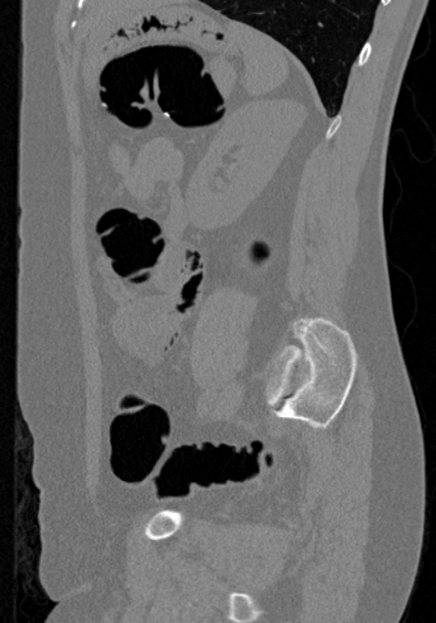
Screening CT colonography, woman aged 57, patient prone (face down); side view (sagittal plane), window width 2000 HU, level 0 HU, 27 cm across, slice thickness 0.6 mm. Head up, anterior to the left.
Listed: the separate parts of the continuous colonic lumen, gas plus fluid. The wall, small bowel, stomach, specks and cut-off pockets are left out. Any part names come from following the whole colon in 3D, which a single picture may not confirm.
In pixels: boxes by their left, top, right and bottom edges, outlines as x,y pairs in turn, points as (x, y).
The plane lies 6 cm left of the midline. Colon lumen: 6 pieces.
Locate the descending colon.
Descending colon running into the splenic flexure, (l=100, t=46, r=223, b=127), 3.2 cm wide, filled with gas; (l=254, t=244, r=266, b=257), 0.6 cm wide, gas-filled, no fluid.
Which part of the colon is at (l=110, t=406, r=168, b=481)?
Sigmoid colon, 3.1 cm wide, filled with gas.
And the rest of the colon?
Transverse colon, (l=97, t=209, r=163, b=275), 2.7 cm wide, gas-filled, no fluid.
Sigmoid colon near the descending colon, (l=122, t=398, r=142, b=406), 0.6 cm wide, gas only.
Sigmoid colon, outline (254,441,261,444,256,454,258,470,245,479,227,479,223,483,211,481,208,485,190,481,185,494,158,493,156,478,175,449,194,445,201,450,204,444,209,443,215,448,221,444,233,446,235,453,240,453,244,448,246,453,251,454), 2.2 cm wide, filled with gas.